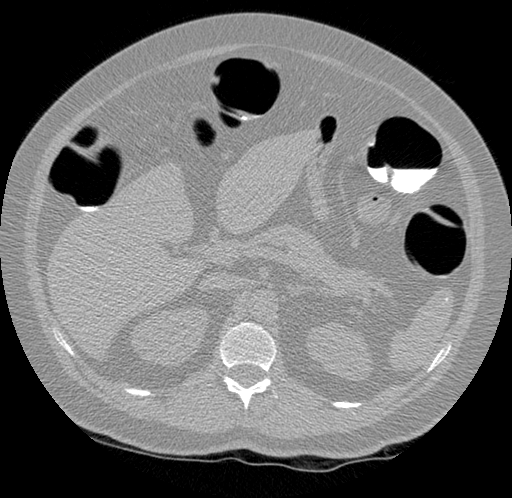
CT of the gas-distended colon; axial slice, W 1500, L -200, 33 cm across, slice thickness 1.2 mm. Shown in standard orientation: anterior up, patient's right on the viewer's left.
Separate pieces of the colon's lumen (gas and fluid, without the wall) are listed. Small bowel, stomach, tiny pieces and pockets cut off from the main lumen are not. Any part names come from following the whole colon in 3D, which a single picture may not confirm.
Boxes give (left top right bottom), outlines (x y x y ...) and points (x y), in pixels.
Patient supine: fluid settles along the back wall.
Level: about 12 cm above the iliac crests. Colon lumen: 8 pieces.
| Part | Side | Place | Width | Content |
| --- | --- | --- | --- | --- |
| colonic loop | on the patient's right | (50 148 119 205) | 2.6 cm | gas, with bright residue at its wall |
| colonic loop | on the patient's right | (74 128 95 145) | 1.0 cm | no fluid |
| colonic loop | on the patient's right | (196 121 213 144) | 0.8 cm | gas-filled, no fluid |
| colonic loop | near the midline | (214 59 278 118) | 3.2 cm | filled with gas |
| colonic loop | near the midline | (221 114 239 126) | 0.5 cm | gas only |
| colonic loop | on the patient's left | (368 117 441 192) | 3.8 cm | fluid fills about 30%, contrast-tagged, about 1390 HU, up to 19 mm deep, fluid at (369 163 435 192) |
| colonic loop | on the patient's left | (405 213 465 274) | 3.1 cm | gas-filled, no fluid |
| colonic loop | on the patient's left | (432 205 461 225) | 0.7 cm | no fluid |